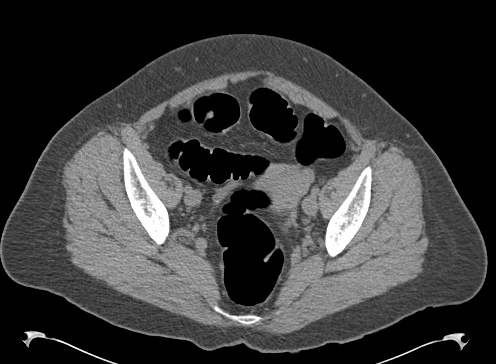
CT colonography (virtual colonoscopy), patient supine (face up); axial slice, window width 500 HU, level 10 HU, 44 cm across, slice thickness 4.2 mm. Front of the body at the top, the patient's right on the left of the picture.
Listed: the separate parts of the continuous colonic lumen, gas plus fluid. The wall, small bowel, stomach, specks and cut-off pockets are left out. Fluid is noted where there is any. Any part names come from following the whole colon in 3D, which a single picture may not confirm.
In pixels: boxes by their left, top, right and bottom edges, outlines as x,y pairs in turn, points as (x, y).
The slice lies about 10 cm below the top of the iliac crests. The open lumen of the colon shows in 5 places.
1. Sigmoid colon, on the patient's right: outline (190,141,196,141,200,148,208,150,209,155,218,149,234,156,261,159,264,165,258,170,251,168,247,176,243,178,241,174,234,178,232,170,222,181,214,181,210,173,207,173,201,180,191,175,190,166,185,169,181,166,184,151,179,148,175,156,172,149,173,145,184,145); 2.2 cm wide.
2. Sigmoid colon, on the patient's right: outline (216,94,228,96,236,102,238,117,231,124,225,127,221,124,219,130,212,130,208,128,207,123,215,118,214,109,211,106,206,107,202,117,198,120,195,116,194,107,199,100,205,99,206,101,212,95); 2.1 cm wide.
3. Upper rectum or lowest sigmoid colon, near the midline: outline (243,192,254,192,264,199,260,204,244,205,240,213,257,219,272,237,272,247,263,255,262,262,268,264,277,251,282,257,270,290,262,300,253,303,231,298,225,282,224,258,230,246,223,244,219,236,221,218,231,213,224,209); 4.0 cm wide.
4. Sigmoid colon, near the midline: (l=250, t=90, r=296, b=139); 3.0 cm wide.
5. Sigmoid colon near the descending colon, on the patient's left: outline (311,115,322,121,322,129,332,126,338,132,343,148,336,155,313,153,310,160,304,162,299,159,298,150,300,145,306,141,305,122); 2.4 cm wide.
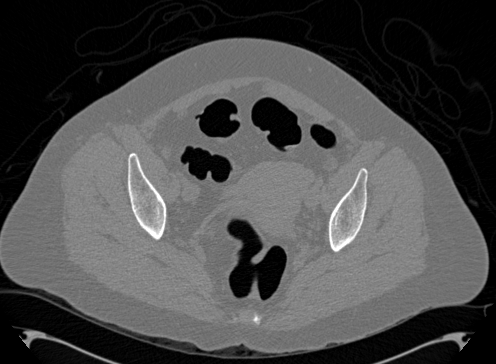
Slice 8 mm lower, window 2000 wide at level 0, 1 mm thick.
The open lumen of the colon shows in 5 places.
1. Sigmoid colon, on the patient's right: outline (187,147,193,149,199,148,208,152,211,156,217,155,225,158,228,161,230,168,227,177,222,181,217,181,212,177,212,172,209,169,202,179,191,173,189,170,189,162,183,162,181,160); 2.0 cm wide.
2. Sigmoid colon, on the patient's right: (l=196, t=99, r=239, b=136); 2.5 cm wide.
3. Upper rectum or lowest sigmoid colon, near the midline: outline (237,220,249,225,261,245,249,260,252,265,261,262,274,246,281,248,285,254,278,284,264,299,260,295,256,273,246,295,236,296,231,288,230,275,239,263,240,251,245,243,230,233,228,228); 2.2 cm wide.
4. Sigmoid colon, near the midline: outline (264,98,277,101,296,116,296,124,300,129,300,138,297,143,286,144,280,149,269,141,270,130,263,130,253,122,253,107); 2.7 cm wide.
5. Sigmoid colon near the descending colon, on the patient's left: (l=311, t=125, r=334, b=147); 1.5 cm wide.
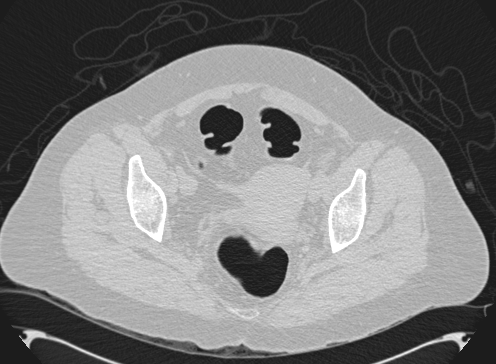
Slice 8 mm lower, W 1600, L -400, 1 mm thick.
Colon lumen: 3 pieces.
1. Sigmoid colon, on the patient's right: (l=200, t=106, r=242, b=153); 2.7 cm wide.
2. Rectum, near the midline: outline (228,238,241,238,246,241,259,258,273,248,284,251,287,257,286,269,281,283,274,292,261,296,247,291,242,285,243,281,223,265,218,252,221,244); 3.3 cm wide.
3. Sigmoid colon, near the midline: (l=261, t=109, r=300, b=156); 2.4 cm wide.